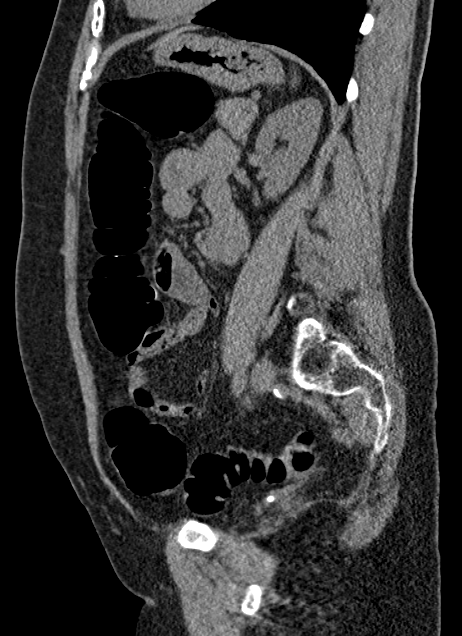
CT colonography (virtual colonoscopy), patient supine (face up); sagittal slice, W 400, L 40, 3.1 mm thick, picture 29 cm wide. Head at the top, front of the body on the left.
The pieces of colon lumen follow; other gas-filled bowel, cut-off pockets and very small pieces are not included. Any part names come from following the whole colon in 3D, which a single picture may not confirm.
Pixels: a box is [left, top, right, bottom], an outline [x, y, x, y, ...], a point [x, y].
The plane lies 5 cm left of the midline. The open lumen of the colon shows in 9 places.
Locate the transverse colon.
[90, 118, 151, 252], 3.3 cm wide, no fluid; [90, 257, 161, 352], 3.2 cm wide, filled with gas; [100, 73, 212, 135], 3.6 cm wide, gas-filled, no fluid.
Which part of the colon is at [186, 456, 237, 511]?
Sigmoid colon, 1.6 cm wide, gas-filled, no fluid.
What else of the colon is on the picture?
Sigmoid colon, outline [122, 408, 132, 409, 133, 411, 139, 413, 145, 421, 134, 432, 111, 444, 107, 435, 107, 417, 116, 409], 1.7 cm wide, gas only.
Sigmoid colon, [113, 426, 184, 494], 3.8 cm wide, gas-filled, no fluid.
Sigmoid colon, [253, 462, 262, 479], 0.6 cm wide, gas only.
Sigmoid colon, [269, 461, 283, 480], 0.8 cm wide, gas only.
Sigmoid colon, [294, 456, 310, 469], 0.7 cm wide, filled with gas.